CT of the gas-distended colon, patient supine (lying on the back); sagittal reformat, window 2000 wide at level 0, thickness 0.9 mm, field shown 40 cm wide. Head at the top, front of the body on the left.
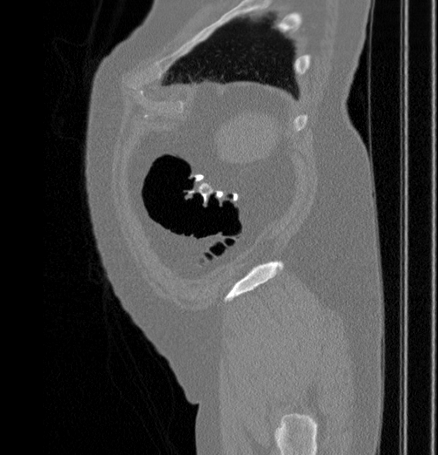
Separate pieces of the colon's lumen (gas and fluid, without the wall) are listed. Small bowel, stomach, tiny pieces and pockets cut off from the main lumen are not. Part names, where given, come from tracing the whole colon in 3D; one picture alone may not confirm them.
Pixels: a box is [left, top, right, bottom], an outline [x, y, x, y, ...], a point [x, y].
The plane lies 15 cm left of the midline. Colon lumen: 2 pieces.
Descending colon near the sigmoid colon at outline [165, 155, 183, 160, 189, 166, 187, 178, 193, 178, 192, 186, 182, 190, 183, 198, 191, 200, 194, 194, 200, 194, 203, 207, 208, 206, 213, 194, 219, 207, 228, 200, 237, 211, 238, 232, 223, 234, 218, 231, 197, 237, 193, 233, 176, 233, 150, 216, 142, 191, 153, 163]: 3.7 cm wide, gas, with bright residue at its wall. Junction of the sigmoid and descending colon at [210, 242, 224, 254]: 0.9 cm wide, gas-filled, no fluid.